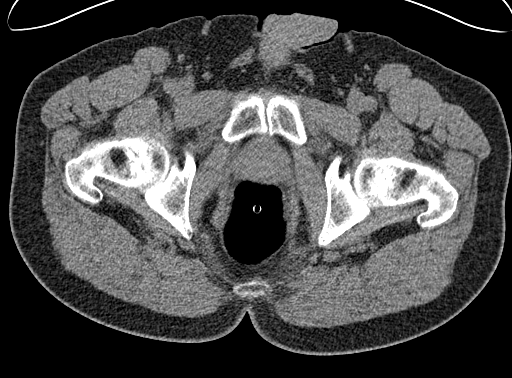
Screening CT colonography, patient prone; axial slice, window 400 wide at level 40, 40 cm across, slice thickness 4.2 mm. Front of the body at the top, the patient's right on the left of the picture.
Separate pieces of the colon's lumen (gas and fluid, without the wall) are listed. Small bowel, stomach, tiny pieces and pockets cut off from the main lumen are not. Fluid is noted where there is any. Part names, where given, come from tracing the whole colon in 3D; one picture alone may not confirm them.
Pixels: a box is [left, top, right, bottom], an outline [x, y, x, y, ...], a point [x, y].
Level: about 16 cm below the iliac crests. Colon lumen: one piece.
Rectum, near the midline, at [226, 184, 281, 259]: 3.8 cm wide.
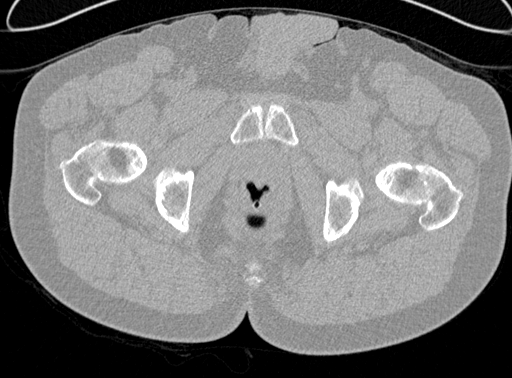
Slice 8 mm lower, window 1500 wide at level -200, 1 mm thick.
Colon lumen: one piece.
Rectum, near the midline, at [247, 184, 267, 200]: 0.7 cm wide.